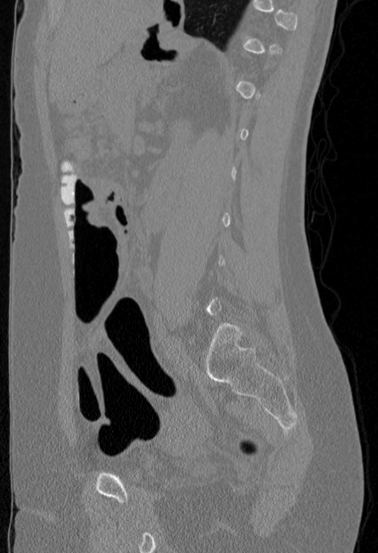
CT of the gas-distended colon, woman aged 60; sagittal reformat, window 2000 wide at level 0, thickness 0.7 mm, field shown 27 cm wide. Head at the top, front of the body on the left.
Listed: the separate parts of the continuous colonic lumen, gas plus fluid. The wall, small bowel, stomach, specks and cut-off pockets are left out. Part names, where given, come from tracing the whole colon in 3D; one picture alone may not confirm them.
Positions are pixels; a box gives two corners and an outline is an SVG path.
The fluid lies against the anterior wall of the bowel, so the patient is prone (lying on the front).
The plane lies 2 cm left of the midline. 4 separate pieces of colon lumen.
1. Transverse colon: outline M63 178H75L91 192L92 198L80 205L86 213L85 219L95 228H107L116 241L114 286L89 321L82 320L69 304L76 294L71 286V277L76 271L71 254L76 248L70 246V228L65 221L64 213L71 205L61 197Z; 3.1 cm wide; 15% of it is fluid, contrast-tagged, about 580 HU, up to 11 mm deep, fluid at x1=61 y1=178 x2=76 y2=247 and x1=69 y1=298 x2=75 y2=311.
2. Sigmoid colon: outline M80 368L83 370L88 378L92 392L96 399L99 415L96 419L93 420L86 418L81 411L80 385L78 379Z; 1.2 cm wide; gas-filled, no fluid.
3. Sigmoid colon: outline M98 354L109 358L128 384L145 398L158 418V429L152 437H135L123 450L114 454L104 452L98 439L101 427L111 425V420L105 414Z; 3.0 cm wide; no fluid.
4. Sigmoid colon: outline M123 298L132 299L139 308L147 329L150 351L174 387L170 395L156 393L145 385L108 336L105 322Z; 2.7 cm wide; gas only.